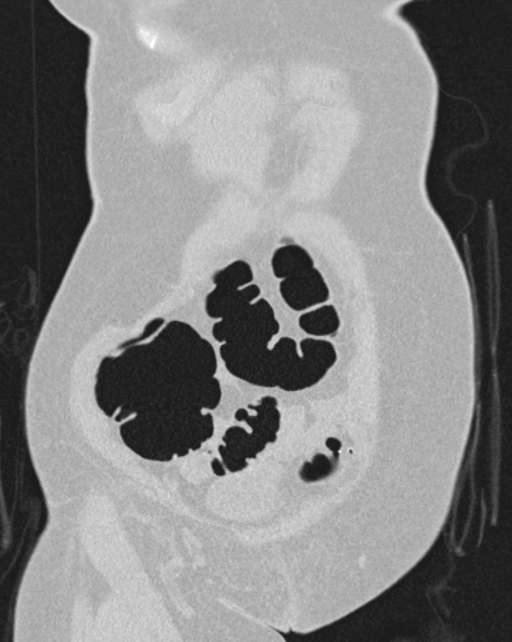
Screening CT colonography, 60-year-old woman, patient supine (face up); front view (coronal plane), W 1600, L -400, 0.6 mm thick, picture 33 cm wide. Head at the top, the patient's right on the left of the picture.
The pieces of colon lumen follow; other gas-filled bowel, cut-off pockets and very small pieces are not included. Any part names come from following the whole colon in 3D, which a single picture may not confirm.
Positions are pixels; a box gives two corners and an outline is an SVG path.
The open lumen of the colon shows in 9 places.
1. Cecum, on the patient's right: x1=96 y1=321 x2=220 y2=460; 5.5 cm wide; filled with gas.
2. Cecum, on the patient's right: x1=123 y1=319 x2=162 y2=345; 0.5 cm wide; no fluid.
3. Transverse colon, near the midline: outline M236 261L244 262L251 274V279L236 289L255 285L258 294L248 303L254 305L264 300L277 322V331L266 342L269 351L284 337L295 343L300 358L304 356L301 342L307 338L330 343L334 360L312 384L294 390L276 384L259 385L228 369L220 349L227 342L217 339L213 332L215 323L223 317L208 313L207 299L217 286L215 276Z; 3.1 cm wide; gas-filled, no fluid.
4. Sigmoid colon, near the midline: x1=212 y1=460 x2=224 y2=475; 0.5 cm wide; gas-filled, no fluid.
5. Sigmoid colon, near the midline: outline M265 397L274 398L275 401L274 407L278 413L275 437L272 441H266L254 456H246L244 466L232 471L225 464L219 450L220 446L227 445L223 437L231 427L242 428L251 435L253 428L246 420H238L236 412L244 410L249 417H255L258 412L249 406L261 405Z; 1.7 cm wide; no fluid.
6. Transverse colon, on the patient's left: x1=273 y1=245 x2=327 y2=309; 2.5 cm wide; no fluid.
7. Transverse colon, on the patient's left: x1=300 y1=306 x2=338 y2=334; 1.6 cm wide; gas only.
8. Sigmoid colon, on the patient's left: x1=301 y1=455 x2=331 y2=480; 1.2 cm wide; gas only.
9. Sigmoid colon, on the patient's left: x1=326 y1=438 x2=340 y2=457; 0.7 cm wide; gas-filled, no fluid.